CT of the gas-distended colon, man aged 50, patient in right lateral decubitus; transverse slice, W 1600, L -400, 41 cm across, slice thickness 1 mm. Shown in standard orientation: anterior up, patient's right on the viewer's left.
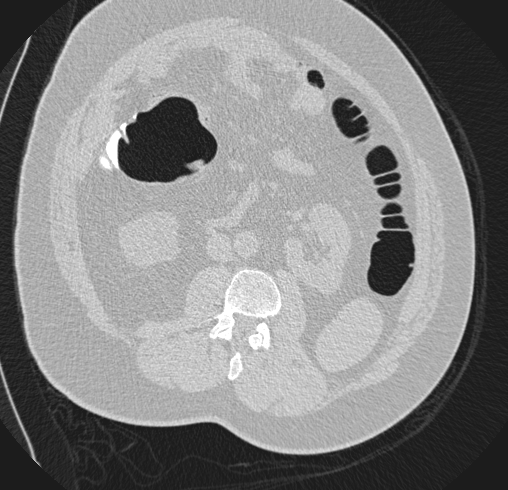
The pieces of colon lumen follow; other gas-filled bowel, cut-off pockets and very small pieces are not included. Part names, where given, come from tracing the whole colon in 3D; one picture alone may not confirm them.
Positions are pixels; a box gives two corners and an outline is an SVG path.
Height: about 5 cm above the top of the iliac crests. The open lumen of the colon shows in 9 places.
Hepatic flexure, on the patient's right, at outline M115 132L119 134L116 141V165L107 152V145Z: 0.8 cm wide, filled with fluid, tagged (880 HU). Cecum near the ascending colon, on the patient's right, at x1=118 y1=97 x2=216 y2=181: 5.3 cm wide, gas-filled; some tagged residue lies along the wall. Transverse colon, on the patient's left, at outline M339 98L351 101L352 102L348 106L349 108L355 106L359 109L360 112L351 120L354 121L360 116H363L367 122L365 124L367 130L365 132L349 137L341 131L332 109L334 102Z: 1.4 cm wide, gas-filled, no fluid. Descending colon, on the patient's left, at x1=366 y1=146 x2=396 y2=174: 2.1 cm wide, gas-filled, no fluid. Descending colon, on the patient's left, at x1=368 y1=231 x2=414 y2=295: 3.2 cm wide, no fluid. Descending colon, on the patient's left, at x1=375 y1=173 x2=399 y2=184: 0.7 cm wide, gas only. Descending colon, on the patient's left, at x1=378 y1=184 x2=400 y2=198: 1.0 cm wide, no fluid. Descending colon, on the patient's left, at x1=382 y1=203 x2=401 y2=214: 0.8 cm wide, gas-filled, no fluid. Descending colon, on the patient's left, at x1=382 y1=216 x2=407 y2=228: 0.9 cm wide, gas-filled, no fluid.
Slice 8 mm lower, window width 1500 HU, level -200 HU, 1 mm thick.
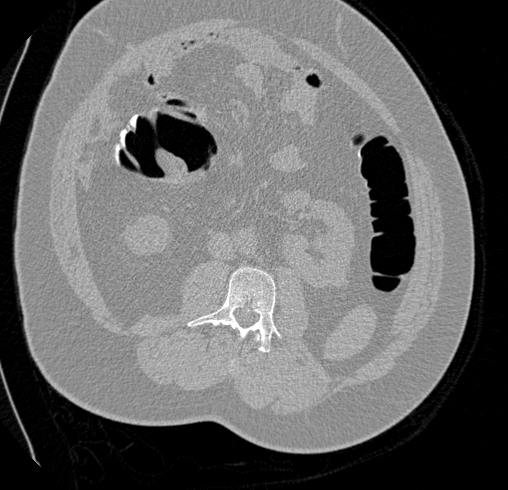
3 separate pieces of colon lumen.
Upper cecum or lowest ascending colon, on the patient's right, at x1=120 y1=150 x2=136 y2=170: 0.7 cm wide, no fluid. Cecum near the ascending colon, on the patient's right, at outline M158 113L203 127L213 138L215 153L210 151L206 162L188 170L181 157L158 146L154 150V159L163 176L144 174L139 162L126 147V135L130 131L136 132L139 116L145 118L155 132Z: 3.0 cm wide, gas, with bright residue at its wall. Descending colon, on the patient's left, at outline M379 136L387 141L383 145L392 146L401 159L407 189L402 198L409 205L407 215L412 220L415 243L409 270L394 276L399 281L389 291L377 288L372 279L393 276L373 271L371 266L372 239L384 233L374 231L372 222L378 218L371 215V204L376 201L370 198L371 188L361 172V149Z: 3.5 cm wide, filled with gas.
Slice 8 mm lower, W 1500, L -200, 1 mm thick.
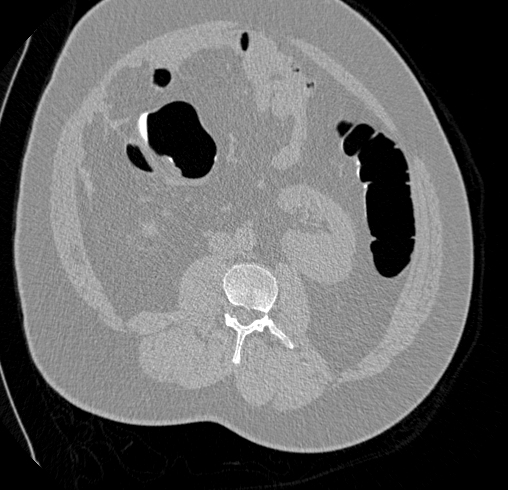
Colon lumen: 5 pieces.
Upper cecum or lowest ascending colon, on the patient's right, at outline M128 145L138 148L146 163L150 167V171L144 170L136 166L131 161L127 153Z: 1.1 cm wide, no fluid. Loop of colon, on the patient's right, at x1=140 y1=114 x2=146 y2=139: 0.5 cm wide, fluid-filled, almost no gas, tagged (890 HU). Cecum, on the patient's right, at x1=147 y1=101 x2=215 y2=177: 4.1 cm wide, gas-filled; some tagged residue lies along the wall. Descending colon, on the patient's left, at x1=337 y1=122 x2=351 y2=135: 0.8 cm wide, gas-filled, no fluid. Descending colon, on the patient's left, at outline M360 124L373 129L371 139L381 133L392 141L407 166L408 180L404 183L409 186L414 220V235L410 238L414 242L409 261L389 277L377 269L370 247L377 239L371 234L367 218L366 193L372 182L360 178L359 151L348 155L344 150L346 137Z: 3.7 cm wide, gas, with bright residue at its wall.